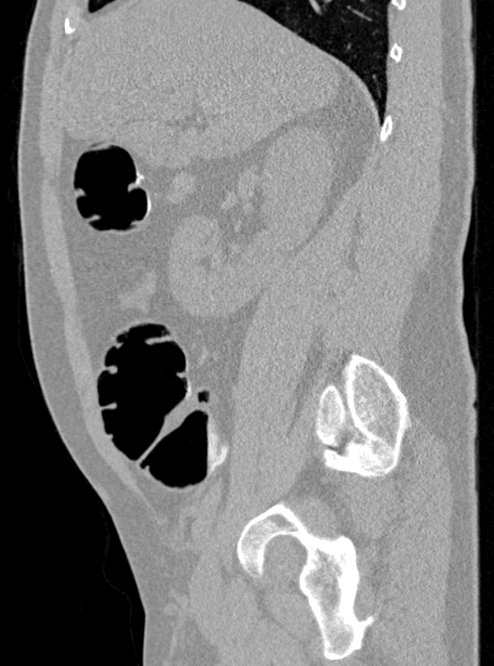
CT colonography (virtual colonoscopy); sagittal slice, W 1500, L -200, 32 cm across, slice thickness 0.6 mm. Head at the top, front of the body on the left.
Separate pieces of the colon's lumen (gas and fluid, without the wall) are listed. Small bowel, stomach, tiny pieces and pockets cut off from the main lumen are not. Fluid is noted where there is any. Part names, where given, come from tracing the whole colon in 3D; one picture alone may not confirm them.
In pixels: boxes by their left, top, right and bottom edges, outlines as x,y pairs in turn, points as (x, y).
Position: supine (lying on the back), as the fluid layers on the posterior side.
The plane lies 5 cm right of the midline. 3 separate pieces of colon lumen.
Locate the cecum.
Outline (196,411,204,416,210,412,218,447,225,448,226,456,197,482,183,486,167,485,153,475,149,465,142,467,141,464,163,438), 3.5 cm wide, fluid fills about 20%, contrast-tagged, about 310 HU, up to 13 mm deep, fluid at (l=206, t=411, r=226, b=473).
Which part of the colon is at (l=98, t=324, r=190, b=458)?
Ascending colon near the cecum, 4.1 cm wide, a little fluid, tagged bright, near 250 HU, up to 4 mm deep, fluid at (l=184, t=379, r=190, b=396).
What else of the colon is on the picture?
Right colic (hepatic) flexure running into the ascending colon, (l=74, t=146, r=146, b=229), 3.2 cm wide, a little fluid, tagged bright, near 400 HU, up to 4 mm deep, fluid at (l=135, t=169, r=141, b=183).